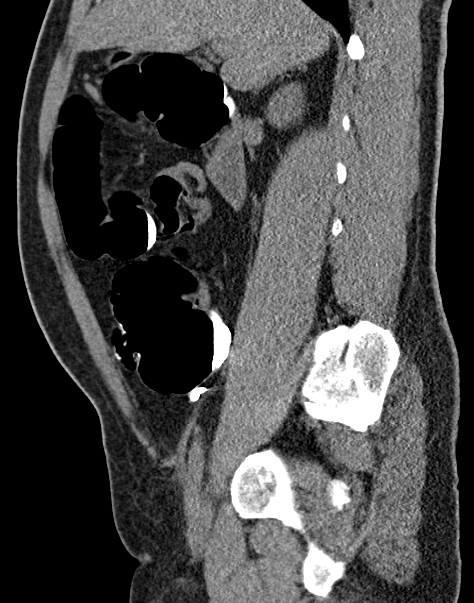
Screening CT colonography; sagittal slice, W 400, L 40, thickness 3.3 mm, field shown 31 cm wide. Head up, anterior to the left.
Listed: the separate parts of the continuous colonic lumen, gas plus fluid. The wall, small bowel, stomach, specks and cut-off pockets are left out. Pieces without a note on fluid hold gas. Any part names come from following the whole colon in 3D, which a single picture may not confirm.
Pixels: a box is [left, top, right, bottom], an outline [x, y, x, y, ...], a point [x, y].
Patient supine (lying on the back): fluid settles along the back wall.
The plane lies 5 cm right of the midline. 3 separate pieces of colon lumen.
Transverse colon at outline [74, 99, 87, 105, 91, 117, 98, 121, 94, 157, 84, 167, 93, 170, 96, 199, 102, 207, 102, 215, 94, 226, 103, 228, 117, 220, 113, 205, 117, 197, 131, 197, 131, 205, 147, 213, 153, 223, 151, 247, 127, 258, 106, 250, 85, 258, 69, 243, 55, 185, 55, 174, 60, 168, 54, 160, 54, 145, 58, 130, 77, 125, 62, 120, 66, 105]: 2.7 cm wide, under 5% fluid, tagged bright, near 1200 HU, up to 7 mm deep, fluid at [145, 213, 154, 248]. Right colic (hepatic) flexure at outline [154, 55, 176, 56, 194, 65, 199, 78, 205, 72, 224, 83, 232, 111, 198, 144, 167, 139, 158, 126, 165, 118, 164, 112, 152, 119, 141, 107, 130, 115, 119, 111, 107, 98, 106, 80, 112, 72, 123, 66, 136, 66, 141, 76, 144, 61]: 3.8 cm wide, a little fluid, tagged (500 HU), fluid at [221, 88, 233, 114]. Cecum at outline [155, 257, 173, 262, 191, 279, 187, 288, 178, 290, 176, 296, 180, 301, 188, 304, 192, 313, 203, 313, 207, 320, 216, 316, 231, 335, 226, 358, 185, 391, 153, 388, 140, 370, 142, 354, 133, 348, 131, 365, 123, 352, 129, 338, 112, 300, 123, 294, 113, 287, 115, 277, 124, 268, 141, 262, 152, 266]: 4.9 cm wide, fluid fills about 10%, tagged (1790 HU), up to 15 mm deep, fluid at [209, 316, 231, 370].